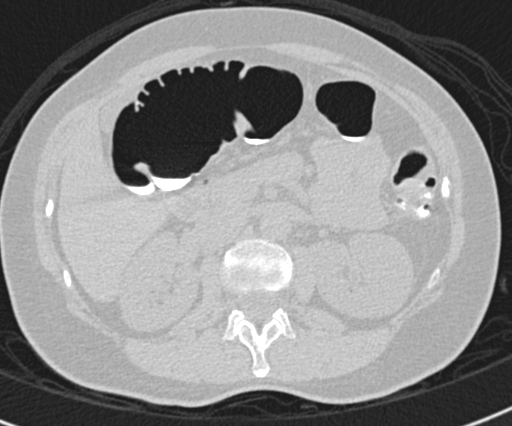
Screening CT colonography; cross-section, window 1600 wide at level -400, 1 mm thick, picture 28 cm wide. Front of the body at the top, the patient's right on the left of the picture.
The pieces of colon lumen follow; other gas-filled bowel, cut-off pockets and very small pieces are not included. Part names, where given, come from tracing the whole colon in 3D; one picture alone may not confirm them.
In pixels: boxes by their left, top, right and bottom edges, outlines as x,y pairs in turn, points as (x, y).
Position: supine, as the fluid layers on the posterior side.
The slice lies about 9 cm above the top of the iliac crests. The open lumen of the colon shows in 3 places.
Transverse colon running into the right colic (hepatic) flexure, on the patient's right, at outline (231,61,243,64,237,75,239,80,254,67,293,74,302,92,293,118,270,137,248,137,245,134,255,130,244,114,234,109,235,136,230,140,222,138,217,150,197,171,189,173,183,185,169,190,156,186,146,194,125,187,113,159,114,131,121,112,130,104,138,112,145,105,139,94,150,94,145,85,156,80,164,87,161,76,172,70,178,75,183,69,192,74,196,67,213,72,214,65,223,62,223,70,227,71): 4.6 cm wide, fluid fills about 5%, contrast-tagged, about 1420 HU, fluid at (l=124, t=175, r=189, b=194). Transverse colon, on the patient's left, at (l=316, t=82, r=374, b=140): 2.5 cm wide, 5% of it is fluid, tagged (910 HU), up to 3 mm deep, fluid at (l=343, t=135, r=363, b=140). Descending colon, on the patient's left, at outline (413,153,422,155,425,158,425,163,412,175,405,176,397,183,395,182,394,179,399,171,402,160,406,156): 1.1 cm wide, gas only.
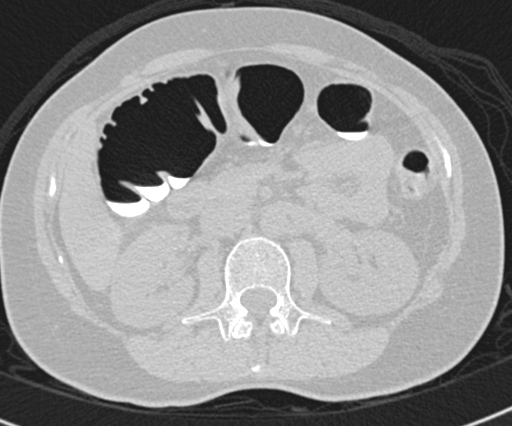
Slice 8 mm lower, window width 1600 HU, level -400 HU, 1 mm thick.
The open lumen of the colon shows in 4 places.
Right colic (hepatic) flexure, on the patient's right, at outline (197,75,213,80,224,131,215,127,194,97,197,120,215,137,213,148,183,185,168,187,162,198,149,201,139,214,118,213,107,202,99,170,101,138,107,138,105,126,117,124,112,115,124,102,136,96,140,105,147,102,143,92,153,92,154,84): 4.8 cm wide, fluid fills about 10%, tagged bright, near 1550 HU, fluid at outline (171,174,175,177,188,177,188,179,179,187,168,187,166,189,166,194,162,198,156,201,149,201,147,208,139,214,131,216,120,214,107,202,108,199,122,202,141,200,145,196,138,189,140,184,158,185,167,183). Transverse colon near the right colic (hepatic) flexure, near the midline, at (l=237, t=65, r=303, b=142): 3.3 cm wide, filled with gas. Transverse colon, on the patient's left, at (l=318, t=85, r=370, b=139): 2.4 cm wide, fluid fills about 10%, contrast-tagged, about 1220 HU, up to 5 mm deep, fluid at (l=337, t=130, r=366, b=139). Descending colon, on the patient's left, at (l=403, t=152, r=427, b=171): 1.1 cm wide, gas only.
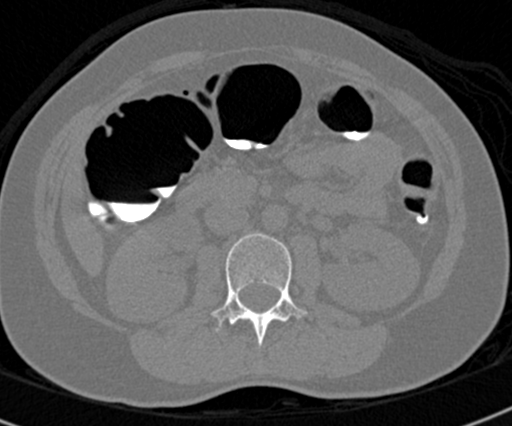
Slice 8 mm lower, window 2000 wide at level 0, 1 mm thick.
The open lumen of the colon shows in 5 places.
Right colic (hepatic) flexure running into the ascending colon, on the patient's right, at (l=86, t=95, r=212, b=221): 4.2 cm wide, 10% of it is fluid, contrast-tagged, about 1740 HU, up to 13 mm deep, fluid at (l=157, t=184, r=175, b=197) and (l=104, t=199, r=159, b=221). Transverse colon, near the midline, at (l=217, t=65, r=300, b=143): 3.9 cm wide, gas-filled; some tagged residue lies along the wall. Transverse colon, on the patient's left, at (l=319, t=86, r=371, b=139): 2.3 cm wide, fluid fills about 10%, contrast-tagged, about 1310 HU, up to 6 mm deep, fluid at (l=336, t=129, r=369, b=139). Descending colon, on the patient's left, at (l=402, t=161, r=431, b=187): 1.3 cm wide, gas only. Descending colon, on the patient's left, at (l=405, t=198, r=423, b=215): 0.6 cm wide, filled with gas.